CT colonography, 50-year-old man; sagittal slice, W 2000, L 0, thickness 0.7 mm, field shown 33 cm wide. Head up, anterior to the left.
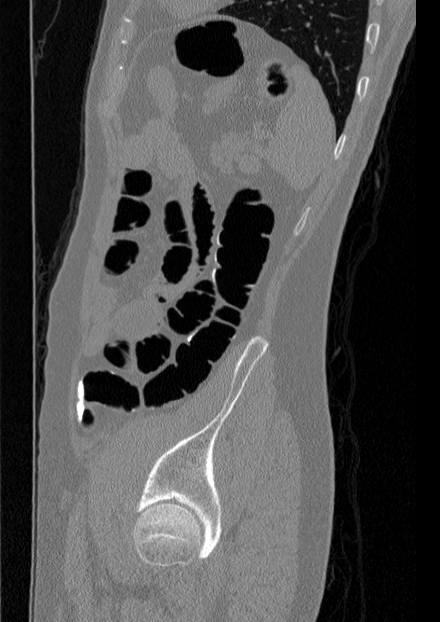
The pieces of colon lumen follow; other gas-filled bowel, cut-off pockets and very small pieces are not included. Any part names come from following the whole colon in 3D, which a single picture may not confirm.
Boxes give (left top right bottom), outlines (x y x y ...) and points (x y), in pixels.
Patient prone (lying on the front): fluid settles along the anterior wall.
The plane lies 10 cm left of the midline. Colon lumen: 6 pieces.
1. Sigmoid colon near the descending colon: (77 372 138 410); 2.2 cm wide; about 10% fluid, tagged (1330 HU), up to 7 mm deep, fluid at (77 378 86 401).
2. Sigmoid colon: (77 407 92 423); 0.9 cm wide; about 50% fluid, tagged bright, near 1960 HU, up to 7 mm deep, fluid at (77 407 85 422).
3. Descending colon near the sigmoid colon: outline (212 321 226 324 233 328 234 333 227 337 229 342 218 358 214 361 206 360 210 369 203 380 190 392 181 388 182 397 159 405 147 405 144 397 146 384 170 364 176 368 179 346 189 346 193 337); 2.3 cm wide; gas, with bright residue at its wall.
4. Left colic (splenic) flexure running into the transverse colon: (175 20 243 76); 3.3 cm wide; filled with gas.
5. Descending colon: outline (248 189 257 191 258 200 243 203 267 206 273 213 273 221 269 233 259 234 268 239 268 248 254 283 242 286 250 289 244 292 247 299 241 308 222 297 212 271 222 267 214 258 223 247 220 234 224 230 227 210 236 194); 3.2 cm wide; under 5% fluid, contrast-tagged, about 610 HU, up to 4 mm deep, fluid at (212 268 216 280).
6. Descending colon: outline (224 306 232 308 239 313 239 321 237 325 216 315 218 310 223 308); 1.0 cm wide; gas only.